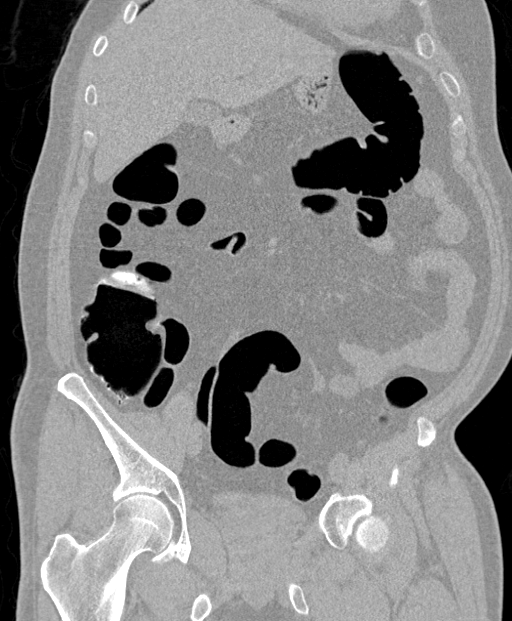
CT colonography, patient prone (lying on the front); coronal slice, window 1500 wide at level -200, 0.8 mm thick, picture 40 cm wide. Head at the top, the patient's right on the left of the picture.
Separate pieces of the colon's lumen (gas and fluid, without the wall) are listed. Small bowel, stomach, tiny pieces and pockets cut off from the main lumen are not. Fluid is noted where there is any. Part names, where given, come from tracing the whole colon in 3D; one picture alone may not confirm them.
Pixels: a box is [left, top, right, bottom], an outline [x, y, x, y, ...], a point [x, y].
7 separate pieces of colon lumen.
| Part | Side | Place | Width | Content |
| --- | --- | --- | --- | --- |
| cecum near the ascending colon | on the patient's right | [81, 272, 160, 397] | 5.0 cm | about 10% fluid, tagged (430 HU), fluid at [104, 272, 153, 297] |
| right colic (hepatic) flexure | on the patient's right | [113, 143, 177, 203] | 3.4 cm | gas |
| sigmoid colon | across the midline | outline [263, 331, 283, 335, 296, 350, 299, 362, 289, 371, 278, 370, 269, 363, 254, 388, 242, 391, 250, 413, 250, 427, 243, 439, 253, 449, 253, 462, 238, 466, 226, 462, 212, 447, 214, 389, 220, 362, 228, 351, 244, 338] | 3.3 cm | gas |
| sigmoid colon | near the midline | [260, 440, 294, 466] | 2.0 cm | gas |
| sigmoid colon | on the patient's left | [288, 470, 319, 499] | 1.7 cm | gas |
| transverse colon | on the patient's left | outline [367, 52, 386, 54, 400, 74, 397, 79, 411, 89, 408, 94, 416, 102, 422, 124, 416, 172, 407, 181, 400, 176, 400, 187, 394, 192, 388, 189, 384, 197, 364, 195, 361, 190, 353, 193, 345, 186, 298, 186, 292, 168, 298, 161, 309, 159, 314, 151, 350, 137, 363, 150, 369, 135, 383, 143, 389, 141, 374, 128, 385, 121, 369, 120, 346, 90, 339, 71, 342, 56] | 4.0 cm | gas |
| sigmoid colon | on the patient's left | [386, 377, 426, 406] | 2.3 cm | gas |